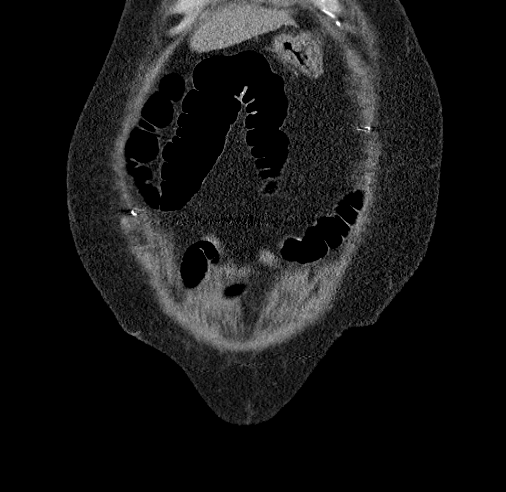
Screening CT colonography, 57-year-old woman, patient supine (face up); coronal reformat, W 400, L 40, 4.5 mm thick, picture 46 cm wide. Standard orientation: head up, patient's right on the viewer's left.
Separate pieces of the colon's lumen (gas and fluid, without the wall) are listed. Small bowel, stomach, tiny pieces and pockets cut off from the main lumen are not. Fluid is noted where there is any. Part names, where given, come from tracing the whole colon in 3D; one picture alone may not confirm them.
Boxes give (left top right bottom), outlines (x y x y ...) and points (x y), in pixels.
6 separate pieces of colon lumen.
| Part | Side | Place | Width |
| --- | --- | --- | --- |
| transverse colon | on the patient's right | (129 131 155 160) | 2.3 cm |
| transverse colon | on the patient's right | (145 96 170 125) | 2.1 cm |
| transverse colon | on the patient's right | outline (245 52 260 55 281 81 284 110 276 130 284 140 282 156 263 167 259 161 271 156 254 155 262 145 247 140 258 128 246 121 259 110 247 109 257 97 243 100 249 88 244 83 232 95 239 108 197 189 173 209 161 206 163 167 169 163 164 150 176 144 175 137 183 139 178 120 190 113 184 100 192 90 200 92 196 67) | 3.9 cm |
| transverse colon | on the patient's right | (163 76 181 97) | 1.6 cm |
| transverse colon | on the patient's left | outline (326 220 338 223 339 220 345 225 342 232 340 230 337 231 340 238 334 245 329 244 326 237 321 234 321 241 325 245 323 253 313 258 303 260 296 256 286 256 284 249 290 243 302 243 311 229 318 231 318 226) | 1.9 cm |
| transverse colon | on the patient's left | (341 204 352 220) | 1.0 cm |